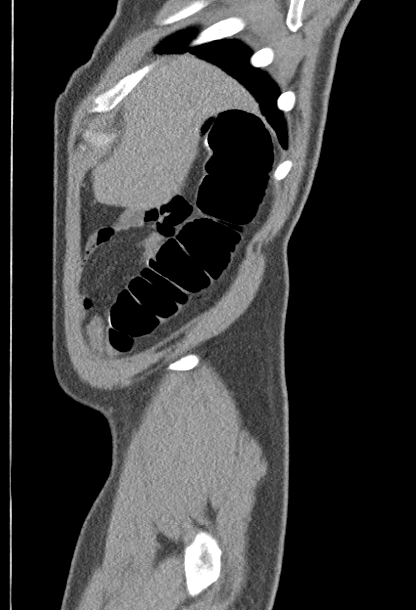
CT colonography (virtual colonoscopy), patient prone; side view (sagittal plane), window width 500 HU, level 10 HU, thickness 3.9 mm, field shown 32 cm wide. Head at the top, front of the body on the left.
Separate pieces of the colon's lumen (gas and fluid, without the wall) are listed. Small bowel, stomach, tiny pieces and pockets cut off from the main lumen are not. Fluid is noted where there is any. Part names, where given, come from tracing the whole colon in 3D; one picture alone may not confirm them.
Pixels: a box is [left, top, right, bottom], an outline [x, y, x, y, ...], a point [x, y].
The plane lies 14 cm right of the midline. Colon lumen: 7 pieces.
| Part | Place | Width |
| --- | --- | --- |
| cecum | outline [124, 291, 139, 307, 157, 320, 153, 327, 146, 333, 132, 335, 113, 325, 112, 309] | 2.4 cm |
| cecum | [111, 331, 130, 349] | 1.1 cm |
| cecum | outline [136, 278, 140, 278, 145, 281, 150, 287, 169, 300, 175, 306, 174, 310, 167, 315, 162, 315, 150, 309, 130, 288, 131, 282] | 1.5 cm |
| cecum | outline [146, 269, 166, 280, 171, 286, 184, 295, 184, 299, 181, 302, 159, 288, 152, 280, 143, 274, 143, 272] | 0.8 cm |
| cecum near the ascending colon | outline [170, 239, 207, 277, 206, 285, 192, 291, 150, 264, 151, 261, 157, 265, 159, 264, 158, 254] | 2.2 cm |
| ascending colon near the cecum | outline [196, 220, 209, 220, 238, 235, 237, 240, 232, 243, 232, 249, 226, 250, 228, 259, 215, 277, 178, 237, 188, 224, 195, 224] | 3.2 cm |
| right colic (hepatic) flexure running into the ascending colon | [198, 111, 272, 223] | 4.5 cm |